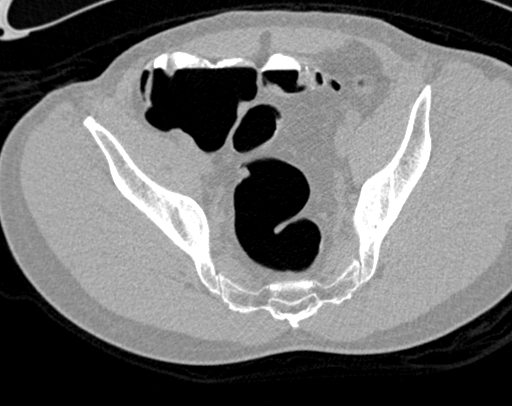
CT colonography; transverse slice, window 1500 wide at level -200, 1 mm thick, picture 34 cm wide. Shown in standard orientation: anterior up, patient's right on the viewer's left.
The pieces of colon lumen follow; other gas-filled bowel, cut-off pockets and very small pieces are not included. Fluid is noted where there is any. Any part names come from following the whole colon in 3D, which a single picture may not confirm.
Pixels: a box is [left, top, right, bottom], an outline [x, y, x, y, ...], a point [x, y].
The fluid lies against the front wall of the bowel, so the patient is prone.
The slice lies about 9 cm below the top of the iliac crests. 4 separate pieces of colon lumen.
1. Cecum, on the patient's right: [141, 52, 256, 151]; 4.8 cm wide; 15% of it is fluid, tagged (750 HU), up to 13 mm deep, fluid at [146, 52, 255, 71].
2. Sigmoid colon, near the midline: outline [259, 105, 269, 106, 278, 113, 274, 116, 275, 128, 272, 134, 261, 143, 250, 149, 239, 151, 234, 147, 234, 134, 248, 111]; 2.1 cm wide.
3. Sigmoid colon near the rectum, near the midline: [234, 159, 320, 270]; 3.9 cm wide.
4. Sigmoid colon, near the midline: [262, 54, 302, 91]; 2.0 cm wide; about 50% fluid, tagged bright, near 850 HU, up to 13 mm deep, fluid at [262, 54, 298, 72].